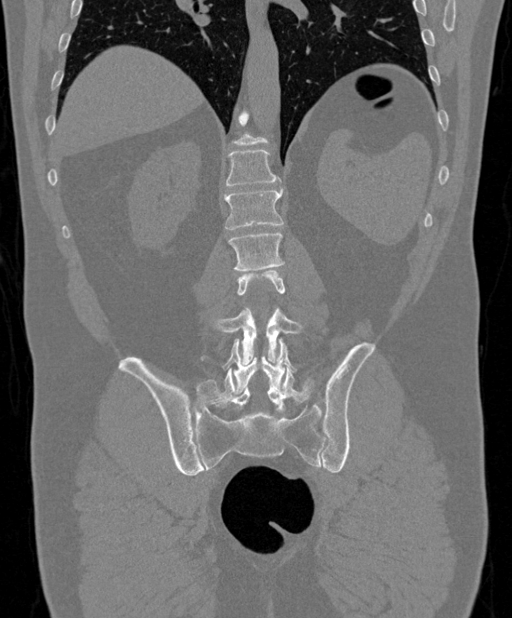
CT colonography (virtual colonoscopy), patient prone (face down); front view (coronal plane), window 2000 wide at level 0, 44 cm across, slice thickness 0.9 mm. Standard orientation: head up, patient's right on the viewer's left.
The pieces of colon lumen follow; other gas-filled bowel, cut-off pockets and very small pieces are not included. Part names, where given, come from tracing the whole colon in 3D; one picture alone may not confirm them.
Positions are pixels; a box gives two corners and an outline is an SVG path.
The open lumen of the colon shows in 2 places.
Loop of colon, near the midline, at x1=221 y1=466 x2=313 y2=552: 4.9 cm wide, gas only. Loop of colon, on the patient's left, at x1=356 y1=75 x2=390 y2=99: 2.0 cm wide, filled with gas.